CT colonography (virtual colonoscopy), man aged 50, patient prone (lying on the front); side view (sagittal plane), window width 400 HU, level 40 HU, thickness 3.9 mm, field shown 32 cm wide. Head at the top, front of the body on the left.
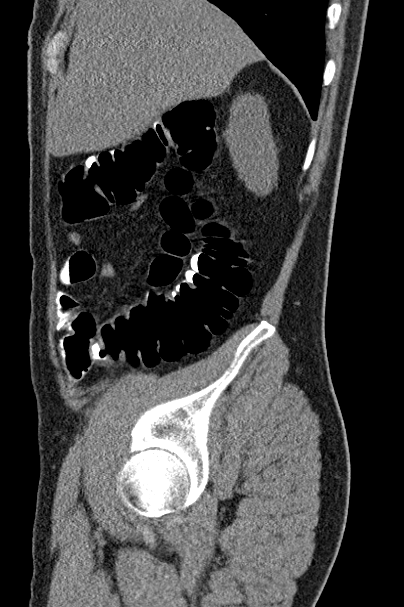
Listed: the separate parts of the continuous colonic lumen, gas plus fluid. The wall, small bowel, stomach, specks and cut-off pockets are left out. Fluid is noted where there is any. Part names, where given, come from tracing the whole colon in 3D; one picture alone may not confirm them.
Boxes give (left top right bottom), outlines (x y x y ...) and points (x y), in pixels.
The plane lies 9 cm right of the midline. The open lumen of the colon shows in 8 places.
| Part | Place | Width | Content |
| --- | --- | --- | --- |
| transverse colon | outline (79 167 80 179 89 183 92 191 106 204 107 209 102 214 93 216 78 215 78 220 73 220 68 219 65 215 65 200 62 188 66 183 68 174) | 2.4 cm | gas |
| transverse colon near the hepatic flexure | outline (137 141 146 150 154 168 149 177 142 182 141 188 132 187 134 192 132 200 119 201 115 191 109 187 111 200 92 175 91 168 93 164 97 168 102 165 99 157 103 154 108 154 110 161 116 163 116 151 124 154 126 149) | 2.6 cm | gas, with bright residue at its wall |
| cecum | (91 344 103 357) | 0.6 cm | about 80% fluid, tagged bright, near 730 HU, up to 8 mm deep, fluid at (91 344 100 356) |
| cecum near the ascending colon | outline (206 239 235 246 243 253 235 258 244 262 228 265 250 277 242 295 219 286 236 300 234 309 219 306 229 313 217 314 225 322 222 331 214 333 201 322 209 335 206 346 193 352 180 337 184 352 171 359 162 355 157 337 151 364 139 347 134 359 119 339 114 355 103 335 106 326 118 339 116 320 129 324 131 311 146 308 151 295 175 304 183 296 172 295 178 285 199 289 186 275 193 270 193 256 219 260 204 250 220 252) | 2.9 cm | about 5% fluid, tagged (750 HU), fluid at (186 254 201 283) and (172 286 181 296) |
| transverse colon running into the hepatic flexure | outline (151 130 153 131 154 135 164 150 164 153 161 156 160 160 158 160 151 153 143 138) | 1.0 cm | gas |
| hepatic flexure | (171 101 214 168) | 2.6 cm | gas |
| ascending colon | (195 204 209 215) | 0.9 cm | gas |
| ascending colon | (205 225 225 234) | 0.7 cm | gas |